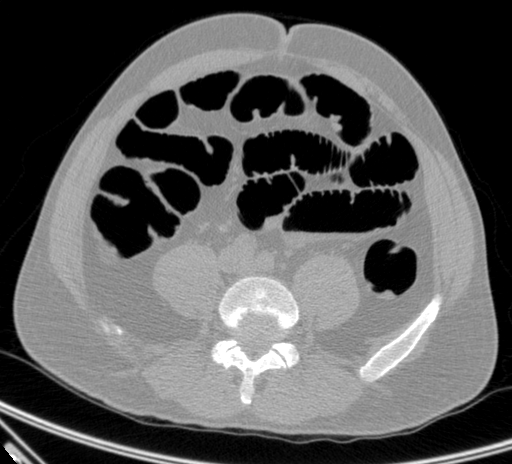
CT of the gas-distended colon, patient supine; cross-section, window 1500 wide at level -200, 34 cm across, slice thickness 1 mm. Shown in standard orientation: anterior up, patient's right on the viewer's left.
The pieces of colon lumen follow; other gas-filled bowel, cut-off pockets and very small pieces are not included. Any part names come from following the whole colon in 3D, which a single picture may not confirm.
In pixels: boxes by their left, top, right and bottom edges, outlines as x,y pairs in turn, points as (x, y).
Height: about 1 cm below the top of the iliac crests. Colon lumen: 3 pieces.
Ascending colon near the cecum, on the patient's right, at outline (116,167,137,172,164,210,178,219,168,236,159,234,148,223,149,244,127,257,104,236,91,215,98,195,117,207,130,203,128,197,100,186,104,175): 2.8 cm wide, gas-filled, no fluid. Cecum-ascending junction, on the patient's right, at outline (168,169,178,170,186,174,195,182,198,188,199,196,195,206,184,213,176,209,167,200,153,179,154,175,164,173): 2.2 cm wide, gas-filled, no fluid. Sigmoid-descending junction, on the patient's left, at (l=365, t=240, r=415, b=293): 2.4 cm wide, gas-filled, no fluid.
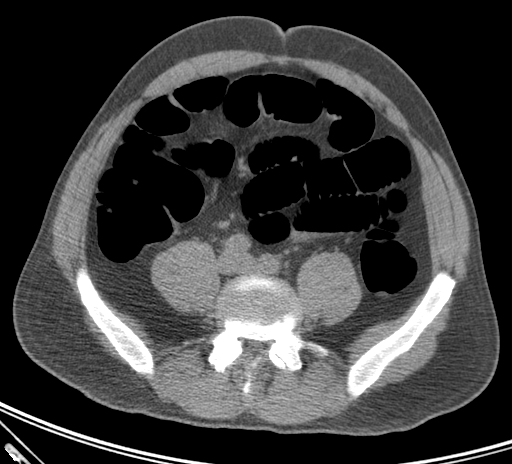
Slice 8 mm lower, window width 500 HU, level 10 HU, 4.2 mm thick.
Colon lumen: 3 pieces.
Ascending colon near the cecum, on the patient's right, at outline (126,146,190,173,201,188,202,198,197,211,186,219,179,219,160,200,158,205,168,222,168,233,160,239,141,242,131,257,118,260,109,257,100,243,100,212,102,209,106,216,112,216,116,210,98,196,108,195,101,184,109,171,124,177,132,187,141,183,140,178,115,164,120,148): 3.2 cm wide, no fluid. Sigmoid colon, near the midline, at (l=253, t=215, r=286, b=240): 1.5 cm wide, no fluid. Sigmoid-descending junction, on the patient's left, at (l=362, t=244, r=414, b=290): 2.6 cm wide, gas only.
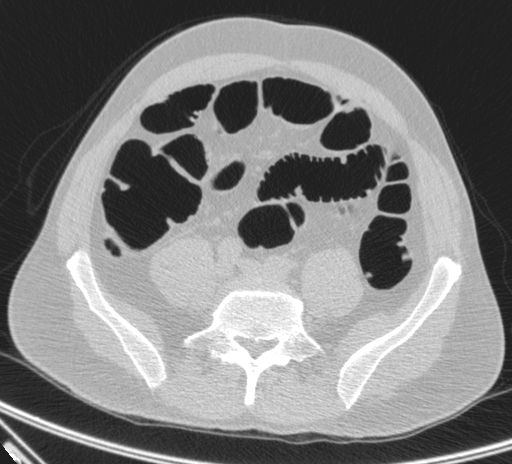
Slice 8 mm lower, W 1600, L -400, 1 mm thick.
The open lumen of the colon shows in 7 places.
Stretch from the ascending colon to the cecum, on the patient's right, at outline (131,140,143,142,151,157,165,158,176,173,200,190,193,213,182,221,166,216,167,229,141,248,124,241,108,221,102,199,107,180,120,191,131,186,111,173,121,147): 3.6 cm wide, filled with gas. Cecum, on the patient's right, at outline (185,135,191,135,200,142,202,147,206,168,199,178,192,175,171,154,166,153,163,149,172,141): 1.9 cm wide, gas only. Sigmoid colon, near the midline, at (l=239, t=206, r=293, b=247): 2.7 cm wide, filled with gas. Sigmoid colon, on the patient's left, at (l=287, t=203, r=302, b=224): 0.7 cm wide, no fluid. Sigmoid-descending junction, on the patient's left, at (l=360, t=216, r=410, b=288): 2.6 cm wide, gas-filled, no fluid. Sigmoid-descending junction, on the patient's left, at (l=378, t=184, r=410, b=212): 1.8 cm wide, no fluid. Sigmoid-descending junction, on the patient's left, at (l=387, t=163, r=407, b=180): 1.1 cm wide, gas-filled, no fluid.